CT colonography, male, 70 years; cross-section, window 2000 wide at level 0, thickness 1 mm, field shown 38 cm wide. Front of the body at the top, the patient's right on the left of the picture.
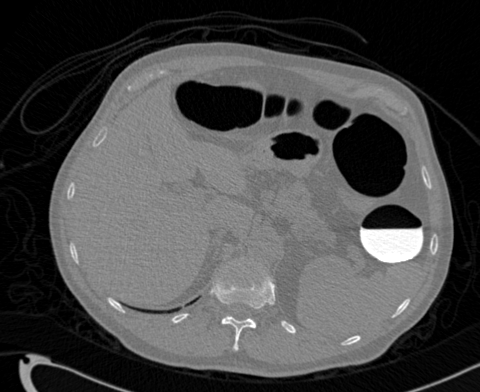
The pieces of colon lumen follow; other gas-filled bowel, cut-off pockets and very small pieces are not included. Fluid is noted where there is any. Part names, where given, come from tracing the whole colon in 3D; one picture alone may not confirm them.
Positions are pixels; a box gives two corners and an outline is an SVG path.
Patient supine (lying on the back): fluid settles along the posterior wall.
Height: about 14 cm above the iliac crests. Colon lumen: 6 pieces.
1. Colonic loop, near the midline: x1=176 y1=81 x2=261 y2=130; 3.4 cm wide.
2. Colonic loop, near the midline: x1=265 y1=96 x2=283 y2=116; 1.4 cm wide.
3. Colonic loop, on the patient's left: x1=288 y1=101 x2=298 y2=114; 0.7 cm wide.
4. Colonic loop, on the patient's left: x1=313 y1=101 x2=349 y2=128; 2.1 cm wide.
5. Colonic loop, on the patient's left: x1=333 y1=114 x2=406 y2=196; 5.3 cm wide.
6. Colonic loop, on the patient's left: x1=361 y1=205 x2=421 y2=262; 4.4 cm wide; 65% of it is fluid, tagged bright, near 1020 HU, up to 29 mm deep, fluid at x1=361 y1=226 x2=421 y2=262.